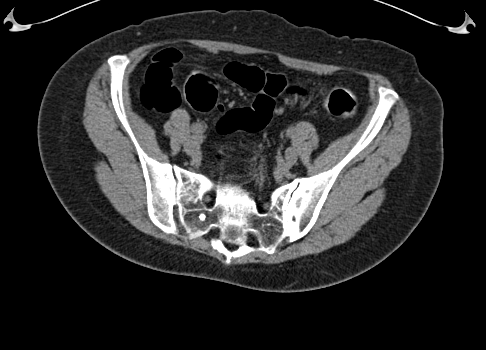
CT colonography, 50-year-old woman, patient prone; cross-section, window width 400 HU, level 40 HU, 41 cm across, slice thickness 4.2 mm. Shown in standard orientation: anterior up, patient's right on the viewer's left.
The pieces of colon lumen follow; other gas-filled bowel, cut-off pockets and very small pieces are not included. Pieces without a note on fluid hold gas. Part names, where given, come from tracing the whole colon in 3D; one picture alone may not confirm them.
Positions are pixels; a box gives two corners and an outline is an SVG path.
Level: about 6 cm below the top of the iliac crests. The open lumen of the colon shows in 2 places.
Colon, on the patient's right, at x1=142 y1=89 x2=150 y2=105: 0.6 cm wide. Colon, on the patient's left, at x1=329 y1=90 x2=352 y2=113: 1.6 cm wide.